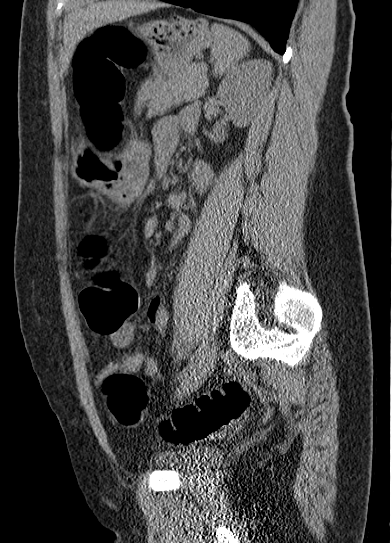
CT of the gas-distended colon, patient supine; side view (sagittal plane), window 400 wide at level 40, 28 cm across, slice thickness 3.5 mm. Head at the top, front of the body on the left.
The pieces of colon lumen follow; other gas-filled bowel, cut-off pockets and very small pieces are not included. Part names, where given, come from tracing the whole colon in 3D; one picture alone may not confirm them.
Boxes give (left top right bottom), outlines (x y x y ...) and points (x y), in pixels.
The plane lies 5 cm left of the midline. 5 separate pieces of colon lumen.
1. Splenic flexure running into the transverse colon: outline (105 28 121 31 137 41 143 52 138 62 131 65 104 56 123 81 122 95 114 102 120 114 118 134 107 142 97 140 90 132 75 89 74 64 82 43); 3.2 cm wide; gas-filled, no fluid.
2. Transverse colon: (80 288 126 330); 2.6 cm wide; gas only.
3. Transverse colon: outline (107 277 115 279 122 283 123 285 128 286 134 291 136 295 134 309 132 309 130 302 116 286 110 286 105 284 103 278); 0.8 cm wide; gas-filled, no fluid.
4. Sigmoid colon: (106 376 146 422); 2.1 cm wide; no fluid.
5. Sigmoid colon: outline (226 385 238 387 246 397 245 407 237 416 228 417 226 422 210 430 206 435 203 434 201 437 190 440 189 438 184 443 181 441 178 436 179 427 173 419 174 413 183 410 186 406 192 406 197 413 201 413 203 408 198 404 198 400 206 396 211 403 214 400 213 392 219 394 222 400 223 397 226 398 228 396 224 387); 1.8 cm wide; no fluid.